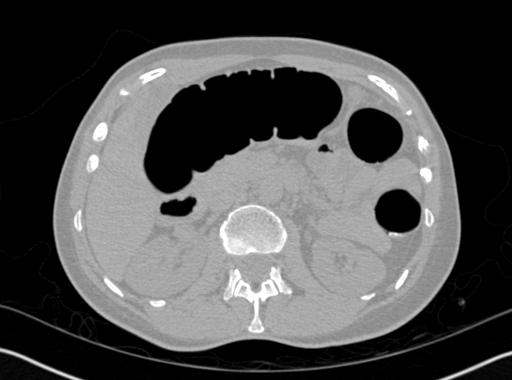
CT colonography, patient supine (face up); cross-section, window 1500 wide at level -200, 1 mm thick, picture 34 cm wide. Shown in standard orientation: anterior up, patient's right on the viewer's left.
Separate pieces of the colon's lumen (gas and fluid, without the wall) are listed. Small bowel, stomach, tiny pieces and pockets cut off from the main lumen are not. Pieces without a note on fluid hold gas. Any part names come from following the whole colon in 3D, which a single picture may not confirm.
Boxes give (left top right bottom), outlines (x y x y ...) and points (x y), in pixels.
The slice lies about 10 cm above the top of the iliac crests. 3 separate pieces of colon lumen.
Transverse colon running into the right colic (hepatic) flexure, across the midline, at outline (281 68 322 74 339 89 341 102 337 113 314 137 279 137 274 125 267 139 250 137 248 144 225 153 205 170 192 168 188 182 174 191 163 191 151 181 145 168 151 133 160 114 181 90 197 85 205 91 204 83 211 78 239 72 250 75 252 70 269 71 272 80 274 70): 4.9 cm wide. Transverse colon, on the patient's left, at (348 108 401 162): 3.3 cm wide. Descending colon, on the patient's left, at (375 190 419 236): 2.7 cm wide, 5% of it is fluid, tagged bright, near 200 HU, up to 4 mm deep, fluid at (391 231 405 236).
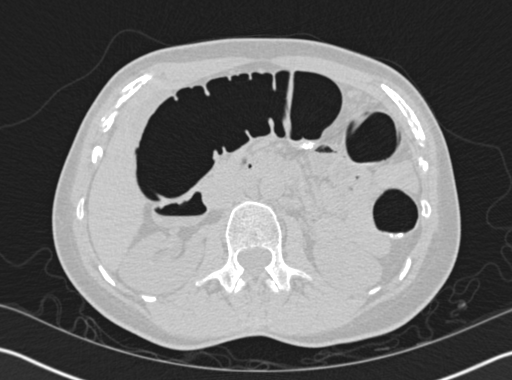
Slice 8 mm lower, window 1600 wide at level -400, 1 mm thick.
The open lumen of the colon shows in 4 places.
Right colic (hepatic) flexure running into the ascending colon, on the patient's right, at outline (281 71 288 73 281 118 283 136 275 132 274 120 269 116 268 133 252 136 246 128 243 131 248 139 235 149 228 151 224 145 220 153 213 149 212 165 186 191 170 197 156 192 157 199 143 192 137 177 136 150 150 118 166 100 172 97 177 101 178 91 196 86 208 97 207 84 211 80 225 77 230 81 241 74 251 80 253 73 270 74 271 89 275 91 276 74): 4.8 cm wide. Transverse colon, on the patient's left, at (291 71 341 148): 3.2 cm wide, about 5% fluid, tagged bright, near 310 HU, up to 8 mm deep, fluid at (294 137 315 148). Transverse colon, on the patient's left, at (346 113 396 161): 2.7 cm wide. Descending colon, on the patient's left, at (373 190 417 237): 2.8 cm wide, fluid fills about 5%, contrast-tagged, about 280 HU, up to 5 mm deep, fluid at (386 231 404 237).
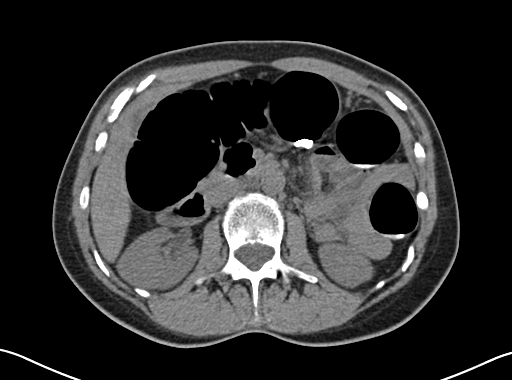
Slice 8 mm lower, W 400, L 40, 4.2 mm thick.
Colon lumen: 4 pieces.
Right colic (hepatic) flexure running into the ascending colon, on the patient's right, at outline (235 84 251 89 259 85 264 90 260 105 263 121 248 126 239 118 242 132 229 143 223 142 220 133 217 141 211 135 208 141 217 148 216 160 189 191 157 208 140 204 129 186 128 161 131 152 139 148 137 142 143 141 140 130 149 114 173 95 186 102 187 93 204 94 213 103 216 87 234 88): 4.6 cm wide. Transverse colon, on the patient's left, at (275 72 336 145): 4.0 cm wide, under 5% fluid, tagged bright, near 3000 HU, up to 6 mm deep, fluid at (295 137 312 145). Transverse colon, on the patient's left, at (338 111 397 162): 3.4 cm wide. Descending colon, on the patient's left, at (371 184 416 237): 2.8 cm wide, 5% of it is fluid, up to 4 mm deep, fluid at (388 232 404 237).